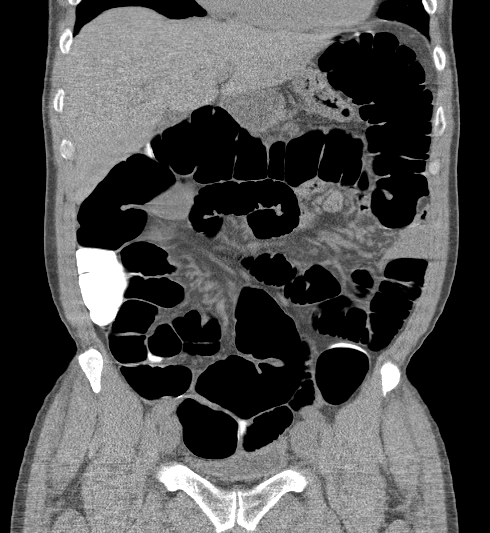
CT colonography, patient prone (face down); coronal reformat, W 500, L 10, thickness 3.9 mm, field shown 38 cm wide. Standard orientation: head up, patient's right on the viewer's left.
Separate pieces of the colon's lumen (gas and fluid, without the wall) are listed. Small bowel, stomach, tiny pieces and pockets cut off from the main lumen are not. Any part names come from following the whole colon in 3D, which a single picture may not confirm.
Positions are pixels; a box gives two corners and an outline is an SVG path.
11 separate pieces of colon lumen.
1. Colon, on the patient's right: x1=77 y1=248 x2=124 y2=323; 3.3 cm wide; fluid-filled, almost no gas, tagged bright, near 980 HU.
2. Colon, on the patient's right: outline M134 155L167 170L173 180L143 202L119 204L120 211L142 210L144 214L141 229L134 237L115 248L83 245L78 238V230L83 227L78 219L83 203L115 166Z; 3.3 cm wide; gas, with bright residue at its wall.
3. Colon, on the patient's right: x1=152 y1=139 x2=165 y2=163; 0.7 cm wide; gas, with bright residue at its wall.
4. Colon, on the patient's right: x1=163 y1=107 x2=265 y2=182; 3.7 cm wide; gas only.
5. Colon, on the patient's right: x1=179 y1=399 x2=236 y2=458; 3.6 cm wide; no fluid.
6. Colon, across the midline: outline M245 289L263 291L291 319L300 355L298 381L286 400L249 417L197 390L201 375L231 356L251 363L258 375L264 372L260 364L273 368L290 366L283 358L257 357L251 351L239 350L237 310Z; 4.0 cm wide; gas-filled, no fluid.
7. Colon, near the midline: x1=269 y1=143 x2=283 y2=178; 1.1 cm wide; gas-filled, no fluid.
8. Colon, on the patient's left: x1=286 y1=133 x2=360 y2=185; 2.5 cm wide; gas only.
9. Colon, on the patient's left: x1=317 y1=349 x2=367 y2=402; 3.4 cm wide; gas-filled; some tagged residue lies along the wall.
10. Colon, on the patient's left: outline M362 34L371 35V50L376 34L395 38L394 54L401 46L411 50L414 57L405 66H420L423 80L416 84L430 94L424 120L429 132L421 134L428 137L426 157L393 154L424 162L423 169L409 173L422 176L427 190L415 199L410 221L399 226L384 224L372 203L376 191L386 202L395 196L379 181L392 174L377 172L383 152L372 151L368 137L372 127L388 120L363 118L360 108L376 102L353 101L329 80L335 67L322 69L319 62L337 44L354 42L364 51Z; 4.0 cm wide; filled with gas.
11. Colon, on the patient's left: x1=327 y1=299 x2=343 y2=306; 0.6 cm wide; gas-filled, no fluid.